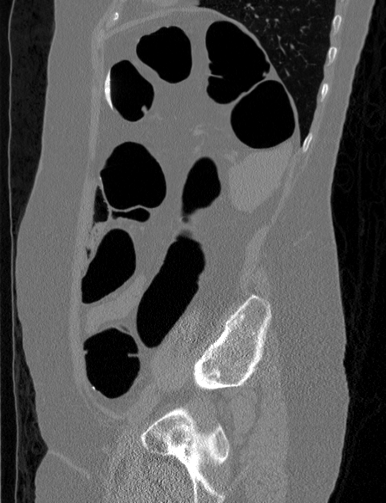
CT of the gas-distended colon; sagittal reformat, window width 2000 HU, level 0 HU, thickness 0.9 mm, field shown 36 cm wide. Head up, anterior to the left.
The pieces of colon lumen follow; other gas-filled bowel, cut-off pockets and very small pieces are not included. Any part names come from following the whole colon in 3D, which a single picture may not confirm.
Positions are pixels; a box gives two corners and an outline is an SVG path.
Patient prone (face down): fluid settles along the anterior wall.
The plane lies 7 cm left of the midline. 9 separate pieces of colon lumen.
1. Loop of colon: outline M111 230H123L129 236L134 251L133 272L114 290L97 300L83 302L82 279L102 240Z; 3.7 cm wide; gas-filled, no fluid.
2. Loop of colon: x1=84 y1=328 x2=138 y2=397; 4.2 cm wide; gas-filled, no fluid.
3. Loop of colon: x1=101 y1=142 x2=165 y2=208; 5.2 cm wide; no fluid.
4. Loop of colon: x1=104 y1=60 x2=153 y2=120; 3.8 cm wide; 10% of it is fluid, tagged bright, near 820 HU, up to 9 mm deep, fluid at x1=104 y1=76 x2=113 y2=107.
5. Loop of colon: x1=137 y1=27 x2=191 y2=82; 4.2 cm wide; no fluid.
6. Loop of colon: outline M179 236L196 242L202 253L203 267L197 274V288L159 343L147 346L137 327L139 304L160 272L168 249Z; 3.9 cm wide; no fluid.
7. Loop of colon: x1=183 y1=158 x2=219 y2=213; 3.1 cm wide; gas-filled, no fluid.
8. Loop of colon: outline M217 21H227L246 34L269 64L268 70L261 74L262 79L227 102L215 100L207 91L209 77H223L212 73L209 52L192 53L201 48L200 34Z; 4.4 cm wide; almost all gas.
9. Loop of colon: x1=231 y1=81 x2=294 y2=147; 5.3 cm wide; filled with gas.